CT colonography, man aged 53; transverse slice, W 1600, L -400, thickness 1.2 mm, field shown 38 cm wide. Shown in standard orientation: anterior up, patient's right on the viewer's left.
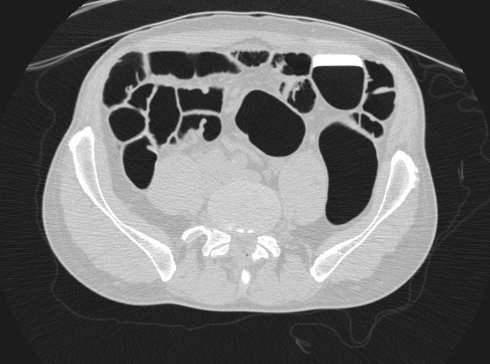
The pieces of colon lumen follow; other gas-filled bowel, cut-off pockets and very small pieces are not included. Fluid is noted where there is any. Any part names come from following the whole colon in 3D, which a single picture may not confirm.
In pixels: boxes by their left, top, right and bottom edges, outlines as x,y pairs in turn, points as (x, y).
Patient prone (lying on the front): fluid settles along the anterior wall.
Height: about 3 cm below the iliac crests. The open lumen of the colon shows in 3 places.
Colon, near the midline, at (l=236, t=91, r=304, b=155): 3.8 cm wide. Colon, on the patient's left, at (l=312, t=55, r=363, b=108): 3.6 cm wide, fluid fills about 25%, tagged bright, near 960 HU, up to 10 mm deep, fluid at (l=313, t=55, r=361, b=67). Colon, on the patient's left, at (l=319, t=124, r=376, b=223): 3.9 cm wide.